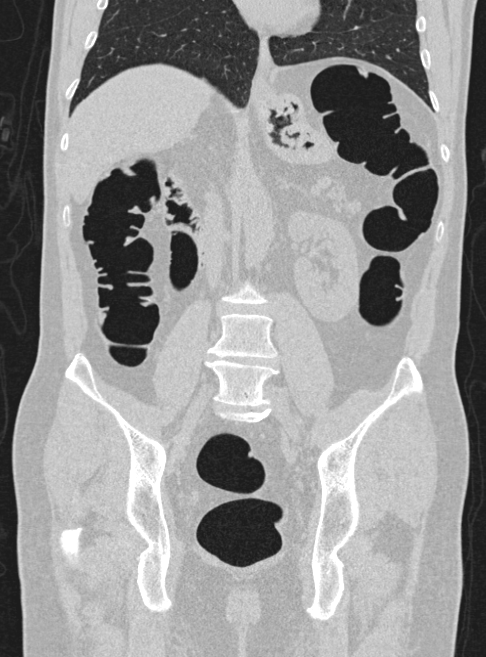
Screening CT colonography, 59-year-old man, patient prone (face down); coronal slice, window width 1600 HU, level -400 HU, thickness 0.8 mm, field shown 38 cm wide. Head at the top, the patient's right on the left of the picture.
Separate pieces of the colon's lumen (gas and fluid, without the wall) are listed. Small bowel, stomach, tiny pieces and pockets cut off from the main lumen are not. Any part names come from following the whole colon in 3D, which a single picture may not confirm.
Positions are pixels; a box gives two corners and an outline is an SVG path.
The open lumen of the colon shows in 7 places.
Colon, on the patient's right, at outline M140 161L153 165L159 197L150 196L147 211L138 205L126 211L142 215L143 222L128 227L137 233L126 235L122 246L142 238L152 259L145 271H126L147 280L125 285L150 289L137 297L143 307L156 305L158 321L149 342L127 344L103 332L110 307L100 306L98 289L114 287L98 281L108 273L96 267L89 246L95 242L85 239L83 226L98 183L115 169L135 176L131 167Z: 3.4 cm wide, gas-filled, no fluid. Colon, on the patient's right, at x1=110 y1=346 x2=145 y2=365: 1.4 cm wide, no fluid. Colon, near the midline, at x1=197 y1=434 x2=264 y2=492: 3.9 cm wide, gas-filled, no fluid. Rectum, near the midline, at x1=197 y1=498 x2=281 y2=566: 5.1 cm wide, no fluid. Colon, on the patient's left, at outline M342 64L353 65L365 79L371 73L386 81L391 97L386 102L393 104L395 111L381 118L397 114L399 126L393 132L404 130L408 142L424 152L427 164L395 178L397 165L386 174H377L365 166L366 161L351 162L339 155L340 142L329 135L323 122L334 111L317 110L311 87L322 71Z: 4.1 cm wide, no fluid. Colon, on the patient's left, at x1=360 y1=256 x2=401 y2=324: 2.8 cm wide, filled with gas. Colon, on the patient's left, at outline M429 169L436 177L437 194L427 228L401 250H383L369 244L363 231L366 217L374 210L392 207L396 209L397 216L406 221L403 209L394 201V188L408 176Z: 3.1 cm wide, gas only.